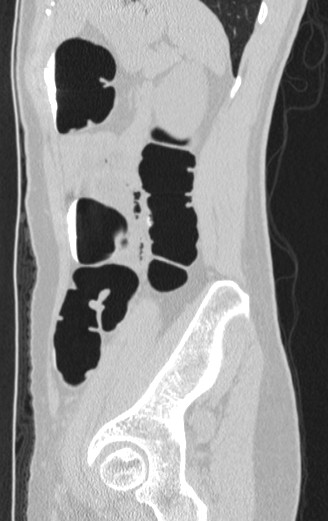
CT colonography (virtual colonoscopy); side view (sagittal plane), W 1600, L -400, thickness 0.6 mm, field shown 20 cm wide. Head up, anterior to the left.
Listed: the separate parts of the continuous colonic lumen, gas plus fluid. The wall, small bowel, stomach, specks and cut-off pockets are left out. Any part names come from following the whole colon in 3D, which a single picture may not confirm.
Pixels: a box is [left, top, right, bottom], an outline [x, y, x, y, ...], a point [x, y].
Position: prone (face down), as the fluid layers on the front side.
The plane lies 6 cm left of the midline. 6 separate pieces of colon lumen.
1. Transverse colon near the splenic flexure: [44, 38, 115, 132]; 3.4 cm wide; about 10% fluid, tagged (1110 HU), fluid at [44, 52, 59, 128].
2. Sigmoid colon near the descending colon: outline [104, 265, 124, 266, 133, 271, 137, 286, 126, 301, 122, 318, 108, 331, 103, 328, 102, 312, 111, 289, 102, 288, 96, 299, 87, 302, 95, 311, 97, 327, 89, 325, 87, 329, 99, 335, 99, 356, 96, 365, 85, 371, 84, 378, 73, 384, 64, 378, 57, 365, 54, 342, 57, 323, 64, 319, 60, 312, 69, 289, 78, 288, 73, 278, 75, 271]; 2.7 cm wide; filled with gas.
3. Transverse colon: [67, 198, 125, 263]; 2.9 cm wide; 15% of it is fluid, contrast-tagged, about 800 HU, up to 8 mm deep, fluid at [67, 200, 78, 260].
4. Descending colon: [139, 143, 197, 264]; 2.9 cm wide; gas only.
5. Descending colon: [148, 260, 186, 291]; 1.7 cm wide; no fluid.
6. Descending colon: [152, 129, 185, 144]; 0.6 cm wide; filled with gas.